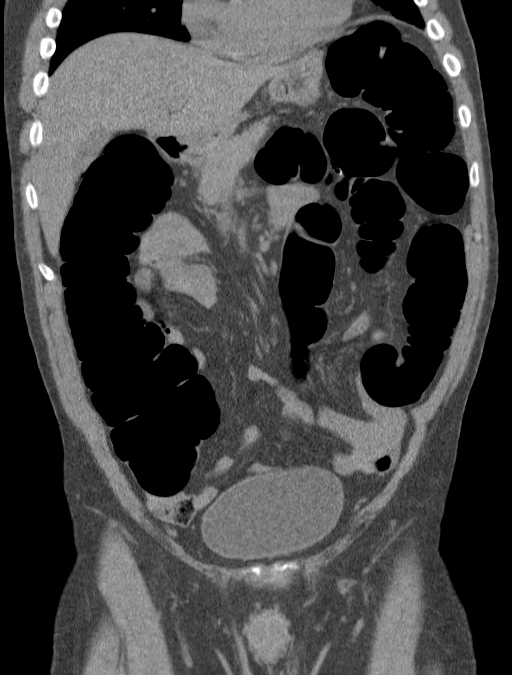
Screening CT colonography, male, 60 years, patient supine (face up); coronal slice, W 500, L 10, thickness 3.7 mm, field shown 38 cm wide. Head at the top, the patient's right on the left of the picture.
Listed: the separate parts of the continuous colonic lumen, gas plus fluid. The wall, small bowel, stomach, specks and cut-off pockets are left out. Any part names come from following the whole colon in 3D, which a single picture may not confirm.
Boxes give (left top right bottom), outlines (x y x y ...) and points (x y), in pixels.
The open lumen of the colon shows in 10 places.
| Part | Side | Place | Width | Content |
| --- | --- | --- | --- | --- |
| stretch from the ascending colon to the cecum | on the patient's right | outline (127 137 149 143 171 175 163 183 169 194 162 207 146 211 150 220 130 231 135 246 122 253 123 278 134 293 131 306 140 311 142 328 152 324 162 336 150 361 172 346 184 349 196 367 174 388 201 377 218 410 212 432 192 445 195 455 182 485 170 493 147 489 131 460 116 450 112 433 141 413 110 424 116 412 103 416 93 401 99 389 84 375 85 360 67 311 72 284 64 284 62 272 65 265 89 261 61 252 63 229 85 175 98 159 111 160 107 147) | 5.2 cm | gas-filled, no fluid |
| sigmoid colon | on the patient's left | (256 129 324 182) | 2.4 cm | gas only |
| sigmoid colon | on the patient's left | (281 237 333 341) | 3.7 cm | filled with gas |
| sigmoid colon | on the patient's left | (297 205 339 240) | 1.9 cm | gas only |
| transverse colon | on the patient's left | (324 110 391 174) | 3.7 cm | filled with gas |
| transverse colon near the splenic flexure | on the patient's left | outline (377 23 397 34 392 41 377 43 378 65 390 48 399 44 400 53 407 44 428 62 430 69 424 75 436 72 445 86 442 94 450 100 450 118 445 122 451 124 452 134 438 149 404 152 391 132 403 136 406 130 391 125 386 118 395 111 393 107 385 108 382 103 376 105 365 98 367 85 358 88 354 95 344 95 332 83 326 60 335 44) | 3.9 cm | filled with gas |
| sigmoid colon | on the patient's left | (337 185 346 196) | 0.7 cm | gas only |
| sigmoid colon | on the patient's left | outline (370 181 393 186 403 203 402 213 389 220 391 224 400 225 400 232 388 241 391 248 384 254 382 262 371 268 364 264 367 258 360 252 359 245 362 242 376 243 377 240 361 234 361 227 367 226 369 221 354 219 353 203 350 200) | 3.0 cm | gas-filled, no fluid |
| descending colon near the sigmoid colon | on the patient's left | outline (443 226 457 231 462 247 465 285 460 306 455 310 456 322 447 326 447 345 419 394 401 404 382 403 366 387 364 357 369 350 386 346 395 354 394 368 410 365 404 350 417 350 409 339 417 338 410 331 419 326 407 319 404 301 424 273 414 275 409 269 409 254 422 231) | 3.7 cm | gas-filled, no fluid |
| descending colon | on the patient's left | (400 154 466 212) | 4.1 cm | no fluid |